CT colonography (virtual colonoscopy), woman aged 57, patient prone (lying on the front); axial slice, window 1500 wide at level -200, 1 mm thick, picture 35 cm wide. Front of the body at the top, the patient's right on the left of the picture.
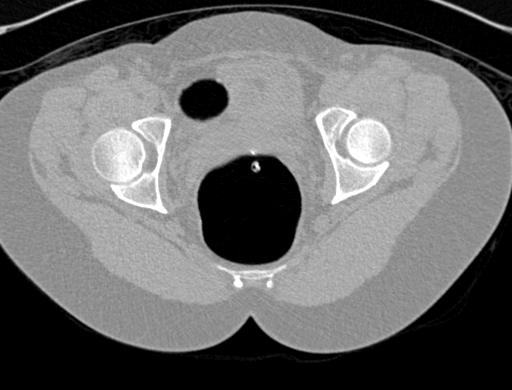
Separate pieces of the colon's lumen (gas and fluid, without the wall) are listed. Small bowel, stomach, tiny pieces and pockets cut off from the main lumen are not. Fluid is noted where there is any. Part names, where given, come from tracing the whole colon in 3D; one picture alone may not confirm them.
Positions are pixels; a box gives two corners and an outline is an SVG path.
The slice lies about 12 cm below the top of the iliac crests. The open lumen of the colon shows in 2 places.
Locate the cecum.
On the patient's right, x1=180 y1=80 x2=227 y2=118, 2.5 cm wide.
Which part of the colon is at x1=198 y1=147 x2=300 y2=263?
Rectum, 6.7 cm wide, under 5% fluid, not tagged, about 20 HU, up to 7 mm deep, fluid at x1=255 y1=147 x2=272 y2=156.
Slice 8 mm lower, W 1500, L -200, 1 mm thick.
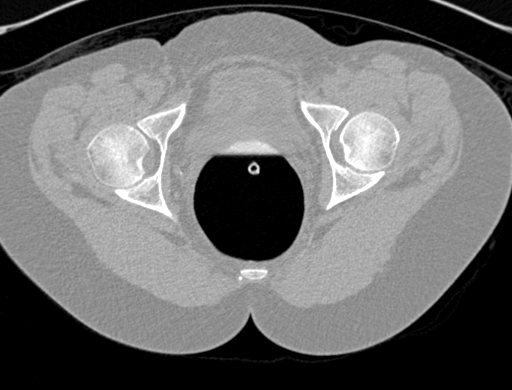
Colon lumen: one piece.
1. Rectum, across the midline: x1=194 y1=141 x2=303 y2=259; 7.3 cm wide; about 5% fluid, contrast-tagged, about 300 HU, up to 11 mm deep, fluid at x1=220 y1=141 x2=280 y2=156.
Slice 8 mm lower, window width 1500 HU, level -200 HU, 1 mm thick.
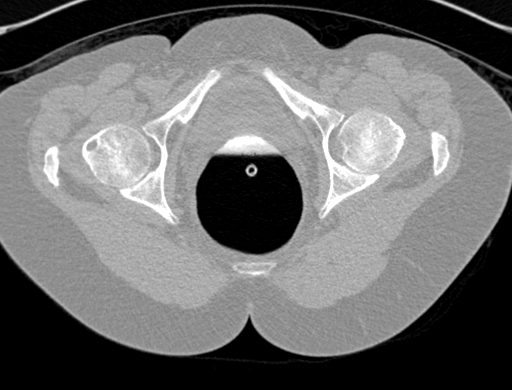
Colon lumen: one piece.
1. Rectum, near the midline: x1=197 y1=136 x2=301 y2=253; 7.0 cm wide; fluid fills about 10%, tagged bright, near 450 HU, up to 14 mm deep, fluid at x1=214 y1=136 x2=281 y2=156.